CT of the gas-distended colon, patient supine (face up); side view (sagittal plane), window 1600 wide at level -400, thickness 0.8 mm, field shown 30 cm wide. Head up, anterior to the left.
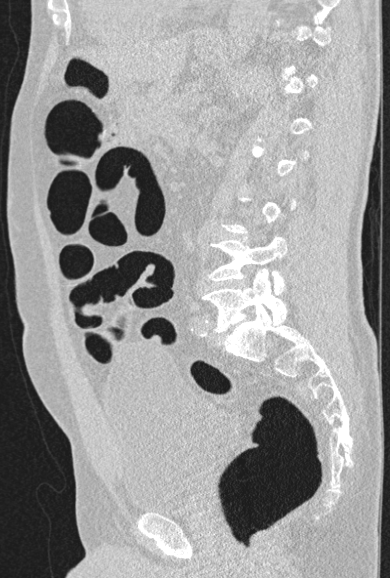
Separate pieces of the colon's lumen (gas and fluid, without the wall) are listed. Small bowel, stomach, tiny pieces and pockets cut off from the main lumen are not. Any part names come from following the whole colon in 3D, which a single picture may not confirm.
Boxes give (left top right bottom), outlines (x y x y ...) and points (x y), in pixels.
The plane lies 2 cm left of the midline. The open lumen of the colon shows in 7 places.
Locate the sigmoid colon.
(48 171 90 233), 3.1 cm wide, no fluid; (60 245 92 278), 2.5 cm wide, no fluid; (86 334 110 362), 1.5 cm wide, filled with gas; outline (156 318 164 319 171 324 175 333 173 340 167 343 163 342 162 337 157 333 153 333 149 337 144 336 142 333 143 326 151 319), 1.3 cm wide, no fluid; outline (198 361 203 362 218 370 228 380 230 385 226 392 213 393 210 390 202 387 196 381 191 372 191 368 193 364), 1.8 cm wide, no fluid.
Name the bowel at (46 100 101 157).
Transverse colon, 3.9 cm wide, no fluid.
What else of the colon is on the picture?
Rectum near the sigmoid colon, outline (279 397 294 406 312 428 320 481 310 497 266 528 251 533 246 544 237 539 227 521 219 485 234 459 259 446 253 441 253 432 264 416 260 413 262 405), 5.7 cm wide, filled with gas.